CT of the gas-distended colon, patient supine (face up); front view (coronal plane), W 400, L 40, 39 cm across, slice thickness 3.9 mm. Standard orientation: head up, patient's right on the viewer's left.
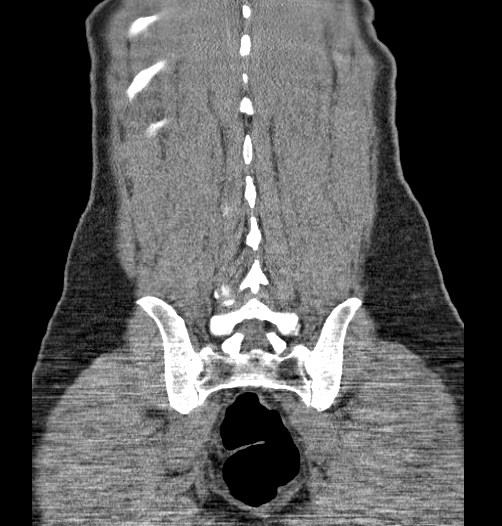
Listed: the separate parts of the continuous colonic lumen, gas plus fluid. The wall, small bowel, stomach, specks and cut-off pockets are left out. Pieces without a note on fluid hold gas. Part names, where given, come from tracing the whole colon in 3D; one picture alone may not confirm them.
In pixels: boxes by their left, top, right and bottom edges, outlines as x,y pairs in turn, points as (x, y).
One piece of colon lumen.
Rectum near the sigmoid colon, near the midline, at outline (248,394,255,395,254,400,268,413,274,411,297,453,295,473,276,484,272,495,256,505,235,494,225,477,227,462,233,455,268,442,260,438,231,448,224,443,222,426,228,412,235,405,245,405,238,401,250,401,240,399): 3.9 cm wide.